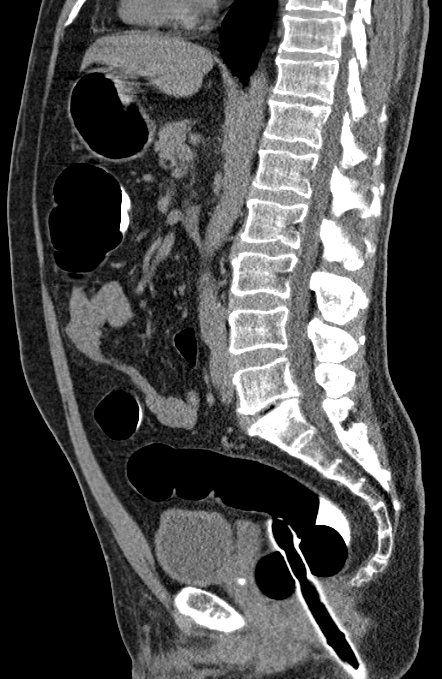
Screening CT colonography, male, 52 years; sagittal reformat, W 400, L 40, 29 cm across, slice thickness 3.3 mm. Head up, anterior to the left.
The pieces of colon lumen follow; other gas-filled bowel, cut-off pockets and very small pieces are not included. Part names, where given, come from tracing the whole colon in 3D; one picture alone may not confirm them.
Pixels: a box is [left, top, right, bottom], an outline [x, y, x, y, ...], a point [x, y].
The fluid lies against the posterior wall of the bowel, so the patient is supine.
The plane lies in the midline. 5 separate pieces of colon lumen.
Transverse colon at [50, 166, 128, 256]: 4.4 cm wide, fluid fills about 5%, tagged bright, near 1170 HU, up to 7 mm deep, fluid at [118, 191, 128, 231]. Transverse colon at [57, 255, 93, 269]: 0.9 cm wide, filled with gas. Sigmoid colon at [96, 397, 141, 436]: 2.5 cm wide, a trace of fluid. Rectum near the sigmoid colon at outline [153, 445, 174, 452, 201, 451, 259, 464, 281, 473, 316, 499, 327, 500, 348, 526, 348, 543, 343, 546, 341, 565, 327, 575, 313, 572, 301, 547, 304, 535, 284, 522, 284, 516, 255, 507, 230, 505, 215, 486, 200, 498, 184, 497, 176, 485, 165, 498, 148, 497, 134, 485, 129, 464, 141, 449]: 3.3 cm wide, fluid fills about 10%, contrast-tagged, about 1000 HU, fluid at [313, 498, 348, 545]. Rectum at [258, 553, 292, 597]: 1.9 cm wide, gas-filled; some tagged residue lies along the wall.